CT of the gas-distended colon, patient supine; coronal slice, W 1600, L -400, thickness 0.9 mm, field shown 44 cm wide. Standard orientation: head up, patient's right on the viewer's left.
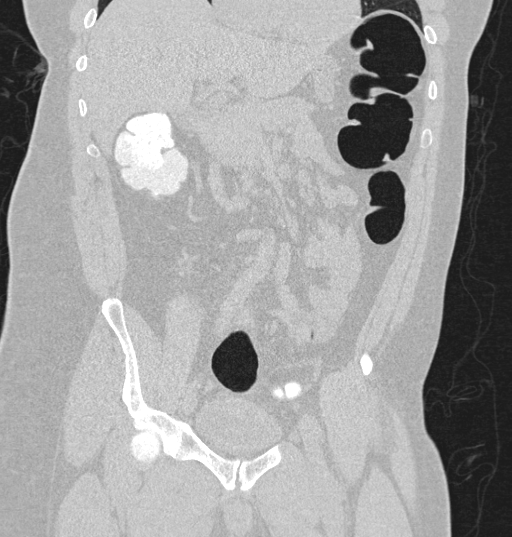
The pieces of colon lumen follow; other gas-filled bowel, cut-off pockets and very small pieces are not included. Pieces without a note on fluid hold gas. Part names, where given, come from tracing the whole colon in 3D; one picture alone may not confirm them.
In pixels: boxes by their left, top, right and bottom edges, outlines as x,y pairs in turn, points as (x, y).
Colon lumen: 6 pieces.
Hepatic flexure running into the ascending colon, on the patient's right, at (l=113, t=113, r=187, b=194): 3.9 cm wide, fluid-filled, almost no gas, contrast-tagged, about 440 HU. Rectosigmoid region, near the midline, at (l=212, t=331, r=257, b=391): 3.8 cm wide. Sigmoid colon, on the patient's left, at (l=273, t=383, r=300, b=397): 1.2 cm wide, filled with fluid, contrast-tagged, about 560 HU. Transverse colon, on the patient's left, at (l=338, t=93, r=412, b=167): 4.1 cm wide. Splenic flexure running into the transverse colon, on the patient's left, at (l=351, t=14, r=424, b=99): 4.1 cm wide. Descending colon, on the patient's left, at (l=365, t=171, r=404, b=243): 2.8 cm wide.